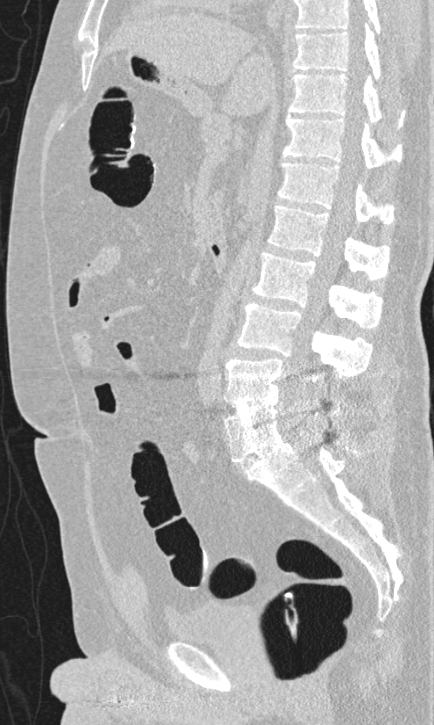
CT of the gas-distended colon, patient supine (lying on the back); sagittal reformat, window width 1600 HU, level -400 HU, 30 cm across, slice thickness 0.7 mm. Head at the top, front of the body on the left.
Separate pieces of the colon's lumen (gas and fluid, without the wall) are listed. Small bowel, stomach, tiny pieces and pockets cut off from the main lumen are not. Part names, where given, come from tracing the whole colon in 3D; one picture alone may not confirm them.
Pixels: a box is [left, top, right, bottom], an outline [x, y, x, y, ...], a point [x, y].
The plane lies in the midline. 7 separate pieces of colon lumen.
| Part | Place | Width | Content |
| --- | --- | --- | --- |
| transverse colon | outline [118, 101, 130, 102, 132, 116, 128, 124, 134, 125, 135, 130, 127, 136, 133, 138, 134, 144, 112, 148, 125, 153, 105, 152, 102, 156, 122, 157, 106, 163, 128, 168, 129, 160, 141, 154, 155, 166, 149, 175, 151, 181, 147, 193, 133, 205, 114, 202, 91, 183, 91, 176, 98, 171, 97, 166, 91, 168, 96, 156, 90, 144, 92, 117, 99, 103] | 2.6 cm | a little fluid, contrast-tagged, about 750 HU, up to 5 mm deep, fluid at [128, 137, 134, 147] |
| transverse colon | [104, 88, 125, 98] | 0.7 cm | no fluid |
| sigmoid colon | outline [146, 442, 152, 443, 163, 458, 171, 490, 180, 509, 178, 514, 173, 514, 169, 519, 153, 527, 144, 514, 146, 505, 141, 502, 148, 500, 150, 496, 140, 495, 136, 491, 136, 480, 132, 476, 134, 455, 145, 450, 141, 445] | 2.3 cm | gas only |
| sigmoid colon | outline [183, 517, 194, 531, 200, 550, 207, 556, 206, 570, 200, 572, 197, 585, 184, 585, 174, 576, 171, 560, 176, 554, 173, 552, 167, 555, 156, 538, 156, 530] | 2.2 cm | about 5% fluid, tagged bright, near 420 HU, up to 5 mm deep, fluid at [201, 552, 207, 572] |
| sigmoid colon | [210, 559, 254, 598] | 2.3 cm | filled with gas |
| rectum | [262, 583, 351, 679] | 3.2 cm | gas-filled; some tagged residue lies along the wall |
| rectosigmoid region | [277, 541, 341, 578] | 2.2 cm | no fluid |